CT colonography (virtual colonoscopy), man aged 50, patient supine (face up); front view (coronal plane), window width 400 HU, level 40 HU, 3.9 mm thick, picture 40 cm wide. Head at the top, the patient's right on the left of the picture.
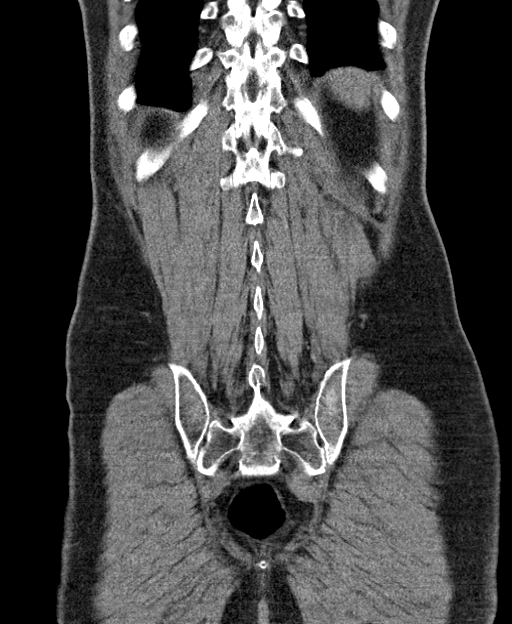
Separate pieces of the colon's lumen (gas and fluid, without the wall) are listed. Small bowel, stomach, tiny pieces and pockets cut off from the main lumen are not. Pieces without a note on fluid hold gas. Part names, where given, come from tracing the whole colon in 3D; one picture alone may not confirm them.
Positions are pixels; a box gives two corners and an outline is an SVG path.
The open lumen of the colon shows in one place.
1. Rectum, near the midline: x1=232 y1=489 x2=280 y2=535; 3.3 cm wide.